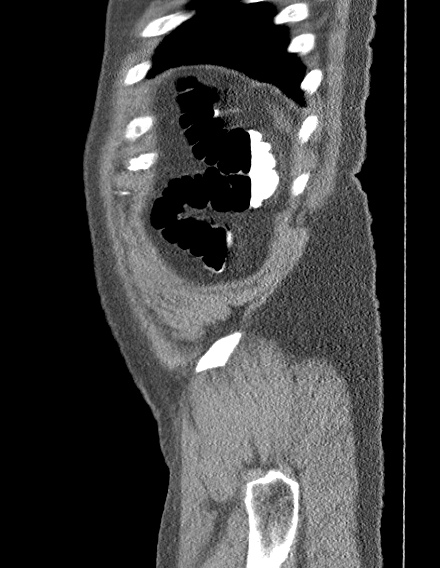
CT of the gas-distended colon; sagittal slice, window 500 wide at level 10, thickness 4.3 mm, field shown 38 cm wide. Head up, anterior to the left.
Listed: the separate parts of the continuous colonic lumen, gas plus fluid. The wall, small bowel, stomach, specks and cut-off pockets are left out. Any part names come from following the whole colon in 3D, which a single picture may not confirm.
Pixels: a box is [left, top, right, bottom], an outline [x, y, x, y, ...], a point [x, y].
The fluid lies against the posterior wall of the bowel, so the patient is supine (face up).
The plane lies 15 cm left of the midline. Colon lumen: 3 pieces.
1. Colon: outline [209, 169, 216, 169, 231, 191, 235, 185, 230, 176, 277, 177, 273, 191, 257, 206, 216, 209, 210, 198, 201, 206, 186, 200, 180, 204, 173, 215, 175, 223, 206, 224, 223, 235, 224, 252, 221, 263, 216, 266, 204, 260, 207, 250, 196, 254, 191, 245, 184, 248, 180, 245, 183, 236, 175, 241, 165, 236, 163, 232, 171, 223, 157, 227, 152, 218, 158, 201, 167, 197, 164, 193, 171, 182, 189, 178, 196, 183, 197, 176, 202, 181]; 2.5 cm wide; 15% of it is fluid, tagged (990 HU), up to 26 mm deep, fluid at [248, 176, 277, 206].
2. Colon: [180, 80, 195, 88]; 0.6 cm wide; gas only.
3. Colon: outline [198, 89, 210, 98, 210, 108, 217, 113, 209, 117, 218, 121, 220, 131, 227, 135, 235, 130, 241, 130, 244, 134, 253, 131, 260, 135, 259, 141, 269, 145, 267, 153, 274, 161, 273, 171, 250, 171, 240, 167, 226, 172, 219, 167, 225, 156, 223, 154, 214, 162, 207, 161, 207, 151, 202, 156, 197, 155, 194, 147, 202, 137, 192, 141, 187, 131, 197, 121, 184, 124, 182, 117, 192, 110, 184, 111, 181, 96]; 2.9 cm wide; about 20% fluid, tagged bright, near 980 HU, up to 24 mm deep, fluid at [247, 131, 274, 171].